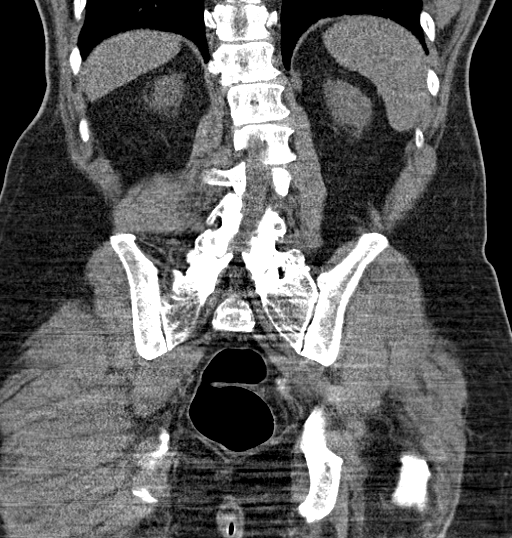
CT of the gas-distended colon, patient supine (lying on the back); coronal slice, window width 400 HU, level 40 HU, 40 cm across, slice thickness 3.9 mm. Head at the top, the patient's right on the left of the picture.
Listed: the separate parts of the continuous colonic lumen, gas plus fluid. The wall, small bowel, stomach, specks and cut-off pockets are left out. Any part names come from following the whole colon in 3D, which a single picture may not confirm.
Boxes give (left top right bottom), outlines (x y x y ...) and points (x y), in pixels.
Colon lumen: 2 pieces.
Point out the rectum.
(190 386 272 450), 4.5 cm wide, filled with gas.
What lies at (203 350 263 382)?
Rectosigmoid region, 2.2 cm wide, no fluid.